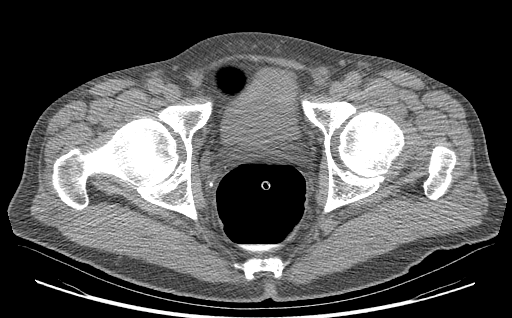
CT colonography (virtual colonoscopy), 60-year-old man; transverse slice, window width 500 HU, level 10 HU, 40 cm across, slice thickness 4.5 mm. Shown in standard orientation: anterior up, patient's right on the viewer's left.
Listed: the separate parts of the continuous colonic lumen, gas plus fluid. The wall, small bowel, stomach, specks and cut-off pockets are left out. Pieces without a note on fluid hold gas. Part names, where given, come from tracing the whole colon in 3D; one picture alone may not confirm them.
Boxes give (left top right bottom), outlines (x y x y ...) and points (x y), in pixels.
Position: supine (lying on the back), as the fluid layers on the posterior side.
Level: about 15 cm below the iliac crests. Colon lumen: 2 pieces.
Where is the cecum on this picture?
On the patient's right, (223 73 240 88), 1.1 cm wide.
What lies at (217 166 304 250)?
Rectum, 6.0 cm wide, about 5% fluid, tagged bright, near 250 HU, up to 7 mm deep, fluid at (236 242 279 250).